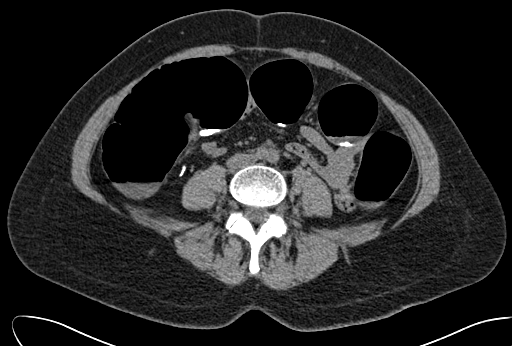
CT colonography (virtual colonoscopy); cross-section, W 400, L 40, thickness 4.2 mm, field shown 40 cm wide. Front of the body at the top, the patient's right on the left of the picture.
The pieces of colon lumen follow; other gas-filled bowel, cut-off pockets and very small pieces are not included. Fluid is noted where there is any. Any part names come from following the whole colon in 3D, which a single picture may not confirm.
Pixels: a box is [left, top, right, bottom], an outline [x, y, x, y, ...], a point [x, y].
Patient supine: fluid settles along the back wall.
Height: at the iliac crests. 4 separate pieces of colon lumen.
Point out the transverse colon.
Near the midline, [251, 61, 311, 125], 4.2 cm wide; on the patient's left, [319, 85, 376, 146], 4.2 cm wide, fluid fills about 15%, untagged (40 HU), up to 11 mm deep, fluid at [327, 133, 363, 146].
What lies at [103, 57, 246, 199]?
Stretch from the ascending colon to the cecum, 5.1 cm wide, about 10% fluid, not tagged, about 10 HU, up to 16 mm deep, fluid at [201, 126, 221, 135] and [112, 179, 162, 199].
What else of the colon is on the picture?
Descending colon near the sigmoid colon, on the patient's left, [356, 134, 410, 209], 3.6 cm wide, 10% of it is fluid, untagged (0 HU), up to 9 mm deep, fluid at [358, 198, 383, 209].